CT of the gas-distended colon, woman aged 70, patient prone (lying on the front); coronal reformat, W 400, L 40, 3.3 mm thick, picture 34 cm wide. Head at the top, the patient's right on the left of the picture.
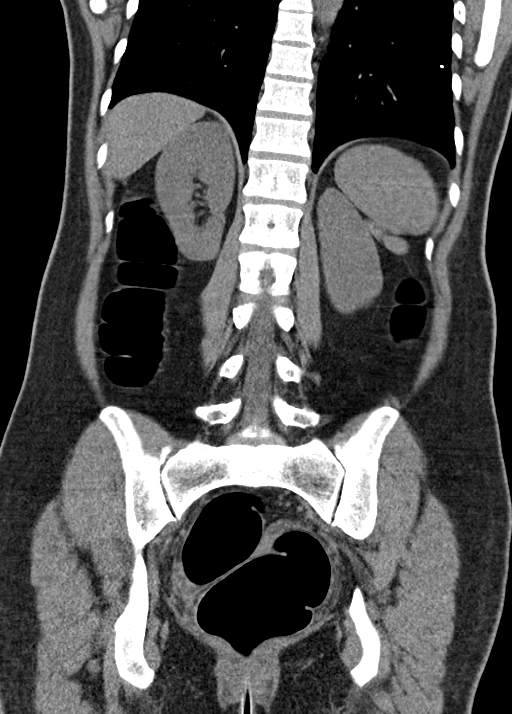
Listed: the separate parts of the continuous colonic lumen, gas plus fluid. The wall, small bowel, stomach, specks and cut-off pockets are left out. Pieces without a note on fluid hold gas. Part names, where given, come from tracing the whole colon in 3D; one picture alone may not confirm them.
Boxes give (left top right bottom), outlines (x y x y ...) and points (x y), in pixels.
Colon lumen: 8 pieces.
Ascending colon, on the patient's right, at (101 290 161 383): 3.1 cm wide. Ascending colon near the right colic (hepatic) flexure, on the patient's right, at (119 217 175 261): 2.8 cm wide. Ascending colon, on the patient's right, at (121 264 174 287): 1.4 cm wide. Ascending colon near the right colic (hepatic) flexure, on the patient's right, at (122 203 150 213): 0.6 cm wide. Sigmoid colon, on the patient's right, at (184 495 260 582): 4.1 cm wide. Rectum, across the midline, at outline (294 532 314 539 328 563 328 582 322 599 315 605 303 604 303 609 310 613 307 623 287 634 263 637 245 648 203 628 198 615 207 594 252 561 269 556 285 559 289 553 279 547 279 542): 5.0 cm wide. Descending colon, on the patient's left, at (393 306 421 335): 1.6 cm wide. Descending colon, on the patient's left, at (400 284 418 301): 1.1 cm wide.